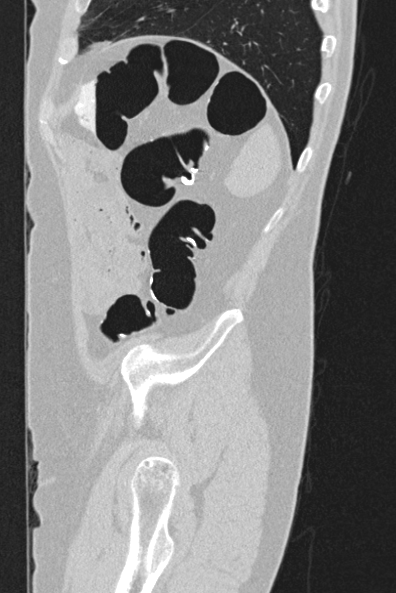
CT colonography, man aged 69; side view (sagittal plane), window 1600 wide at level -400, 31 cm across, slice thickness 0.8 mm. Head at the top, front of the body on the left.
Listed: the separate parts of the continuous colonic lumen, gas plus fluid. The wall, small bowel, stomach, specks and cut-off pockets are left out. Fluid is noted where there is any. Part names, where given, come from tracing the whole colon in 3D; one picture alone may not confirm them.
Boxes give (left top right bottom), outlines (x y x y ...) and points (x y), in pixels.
Position: prone, as the fluid layers on the front side.
The plane lies 11 cm left of the midline. 6 separate pieces of colon lumen.
1. Colonic loop: outline (145 44 157 46 160 51 161 71 152 71 157 92 137 114 129 118 120 115 126 123 126 133 116 149 109 149 97 135 78 123 76 101 82 86 97 83 98 76 103 72 110 74 116 63 123 61 126 65 131 50); 3.7 cm wide; 15% of it is fluid, contrast-tagged, about 280 HU, up to 18 mm deep, fluid at (74 82 96 135).
2. Colonic loop: outline (125 295 136 296 148 317 152 316 147 303 148 301 152 303 155 320 138 330 133 330 129 333 118 333 116 335 117 339 114 341 102 331 101 327 111 306); 2.6 cm wide; gas-filled; some tagged residue lies along the wall.
3. Colonic loop: outline (193 129 202 131 207 137 207 140 202 140 197 166 194 167 195 163 190 158 185 163 174 149 190 178 183 174 174 177 162 174 163 187 173 187 174 192 161 205 144 204 132 198 121 179 128 154 143 144 182 135); 3.1 cm wide; gas-filled; some tagged residue lies along the wall.
4. Colonic loop: outline (180 201 208 206 214 222 208 232 210 240 197 227 190 227 204 242 203 248 189 236 178 237 192 246 184 245 192 253 186 257 195 276 189 302 177 308 160 301 151 287 153 274 161 269 153 266 149 242 154 228); 3.1 cm wide; gas, with bright residue at its wall.
5. Colonic loop: (164 41 218 103); 3.6 cm wide.
6. Colonic loop: (207 72 265 134); 4.1 cm wide.